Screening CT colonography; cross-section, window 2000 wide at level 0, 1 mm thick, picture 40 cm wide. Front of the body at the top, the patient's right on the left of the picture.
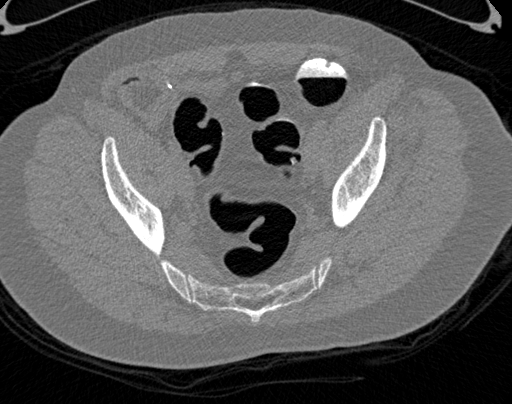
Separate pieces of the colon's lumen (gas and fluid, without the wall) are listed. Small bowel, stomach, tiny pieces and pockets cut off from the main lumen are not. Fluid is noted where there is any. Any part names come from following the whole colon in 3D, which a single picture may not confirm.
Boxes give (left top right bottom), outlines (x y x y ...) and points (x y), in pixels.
Patient prone: fluid settles along the front wall.
Height: about 11 cm below the iliac crests. 5 separate pieces of colon lumen.
Sigmoid colon, on the patient's right, at outline (188 98 198 100 205 108 203 116 195 123 197 127 206 128 209 121 213 119 217 121 221 129 217 154 210 169 205 172 196 163 190 165 190 162 197 155 210 150 213 143 204 143 188 151 182 148 174 131 176 111): 1.9 cm wide. Sigmoid colon near the rectum, across the midline, at outline (213 197 218 197 222 204 278 204 294 215 285 248 272 264 252 275 237 274 228 267 225 257 234 249 249 248 260 253 264 250 261 243 250 239 250 234 266 219 259 214 243 230 224 230 211 215): 2.3 cm wide. Sigmoid colon, near the midline, at (240 82 278 120): 2.5 cm wide, about 5% fluid, tagged (640 HU), up to 5 mm deep, fluid at (248 82 261 87). Sigmoid colon, near the midline, at outline (275 122 292 124 298 134 298 144 294 147 283 142 272 148 278 152 299 155 299 159 292 155 288 158 290 163 278 164 275 162 273 164 268 162 264 155 255 147 252 137 253 133 255 131 264 131 266 127): 1.7 cm wide, gas-filled; some tagged residue lies along the wall. Sigmoid colon, on the patient's left, at (297 58 346 105): 3.3 cm wide, about 45% fluid, tagged bright, near 1220 HU, up to 17 mm deep, fluid at (297 58 346 79).
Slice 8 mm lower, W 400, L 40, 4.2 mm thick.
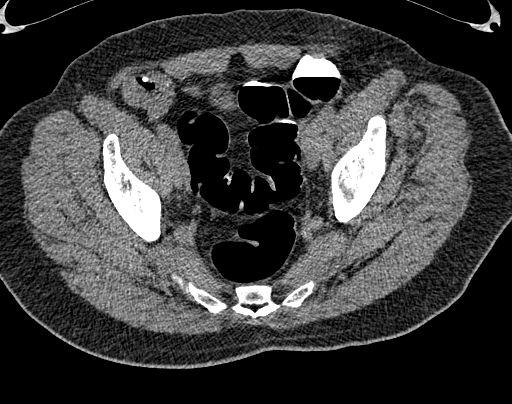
Colon lumen: 6 pieces.
Sigmoid colon, on the patient's right, at outline (189 114 193 114 183 124 187 126 194 125 202 115 207 114 221 122 227 136 226 147 213 153 217 160 226 163 221 180 229 187 233 176 241 173 249 180 250 197 255 192 257 179 263 181 272 193 264 203 250 209 252 206 246 205 244 198 240 197 236 205 220 205 202 193 204 179 195 183 196 191 193 189 189 158 198 145 180 136 180 122): 2.5 cm wide, gas, with bright residue at its wall. Upper rectum or lowest sigmoid colon, near the midline, at outline (275 214 289 216 294 235 281 263 271 272 251 280 237 280 224 274 214 259 216 248 227 243 258 248 260 241 241 235 240 230): 2.9 cm wide. Sigmoid colon, near the midline, at (239 81 287 122): 2.5 cm wide, 10% of it is fluid, tagged bright, near 580 HU, up to 5 mm deep, fluid at (245 81 272 87). Sigmoid colon, near the midline, at outline (276 124 296 127 290 142 297 146 298 152 295 151 291 157 282 157 273 162 275 168 289 163 298 167 298 175 301 179 297 184 297 190 289 195 277 194 276 182 271 174 257 167 252 157 252 152 258 151 259 146 250 143 250 133): 2.5 cm wide, gas-filled; some tagged residue lies along the wall. Sigmoid colon, on the patient's left, at outline (289 91 295 93 308 105 308 109 304 114 298 115 293 112 290 101 291 99 288 92): 1.1 cm wide. Sigmoid colon, on the patient's left, at (293 56 338 99): 2.9 cm wide, about 55% fluid, tagged bright, near 1400 HU, up to 20 mm deep, fluid at (293 56 338 80).
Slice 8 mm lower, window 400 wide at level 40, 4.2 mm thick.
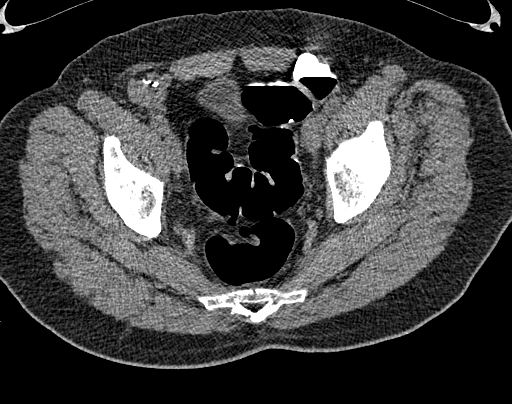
Colon lumen: 4 pieces.
Sigmoid colon, across the midline, at outline (209 120 226 136 225 147 212 146 209 153 227 153 232 160 224 180 230 183 234 170 247 169 250 189 256 173 272 188 276 181 268 170 253 166 249 147 262 138 249 129 290 132 293 152 287 159 298 167 301 194 271 215 248 217 241 203 235 216 209 206 192 179 187 154 193 128): 2.6 cm wide, gas, with bright residue at its wall. Upper rectum or lowest sigmoid colon, across the midline, at outline (273 221 287 225 293 235 290 248 277 269 260 279 234 283 223 279 209 260 208 243 212 239 220 239 237 253 241 246 256 249 262 242 256 228 262 223): 2.5 cm wide. Sigmoid colon, near the midline, at (243 82 311 124): 3.2 cm wide, about 5% fluid, tagged bright, near 520 HU, up to 4 mm deep, fluid at (266 82 290 86). Sigmoid colon, on the patient's left, at outline (304 53 313 55 321 64 327 66 334 76 334 83 330 86 327 93 320 97 296 76 296 63 300 55): 2.1 cm wide, fluid fills about 65%, tagged bright, near 1590 HU, up to 21 mm deep, fluid at (295 53 334 79).